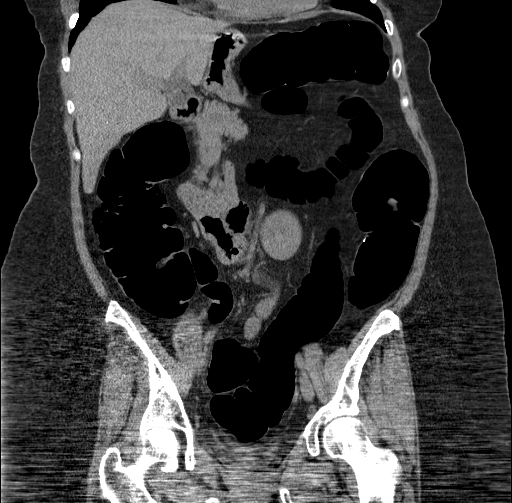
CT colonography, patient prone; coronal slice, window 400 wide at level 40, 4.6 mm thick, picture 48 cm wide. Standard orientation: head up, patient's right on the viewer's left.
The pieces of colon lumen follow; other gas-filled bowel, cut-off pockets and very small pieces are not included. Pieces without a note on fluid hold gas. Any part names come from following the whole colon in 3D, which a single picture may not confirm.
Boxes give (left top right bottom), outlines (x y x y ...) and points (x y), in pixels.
12 separate pieces of colon lumen.
1. Loop of colon, on the patient's right: outline (165 122 182 134 187 162 180 169 176 162 171 176 144 179 143 190 154 188 151 193 162 196 156 206 170 209 173 221 160 227 179 230 182 244 151 267 161 270 183 254 195 282 189 297 177 300 182 309 167 315 146 309 127 293 120 279 134 273 120 275 109 265 106 254 115 247 101 247 99 232 101 224 119 222 105 218 123 213 110 209 128 204 107 206 127 196 101 198 99 192 102 179 110 177 112 153 118 150 125 162 131 138); 4.7 cm wide.
2. Loop of colon, near the midline: (208 340 254 391); 3.3 cm wide.
3. Loop of colon, on the patient's left: outline (329 248 340 274 339 314 327 331 305 337 293 346 293 388 278 421 266 425 260 437 239 438 245 436 237 435 216 419 211 402 215 397 236 400 235 393 240 389 253 392 250 382 264 359 259 349 263 336 298 295 299 288 305 287 303 280 312 272 318 256); 4.3 cm wide.
4. Loop of colon, on the patient's left: (242 22 386 90); 4.7 cm wide.
5. Loop of colon, on the patient's left: outline (277 159 293 161 293 168 297 173 306 178 321 181 327 185 328 191 319 188 313 198 307 198 303 192 303 198 300 200 290 198 287 193 281 195 271 192 263 180 257 179 255 173 258 171 256 169 265 168); 3.0 cm wide.
6. Loop of colon, on the patient's left: (264 88 303 112); 2.2 cm wide.
7. Loop of colon, on the patient's left: (333 162 345 172); 0.9 cm wide.
8. Loop of colon, on the patient's left: (340 147 366 166); 1.6 cm wide.
9. Loop of colon, on the patient's left: (341 99 370 116); 1.5 cm wide.
10. Loop of colon, on the patient's left: (349 212 418 305); 4.8 cm wide.
11. Loop of colon, on the patient's left: (351 116 381 149); 2.4 cm wide.
12. Loop of colon, on the patient's left: (353 151 427 218); 4.2 cm wide.